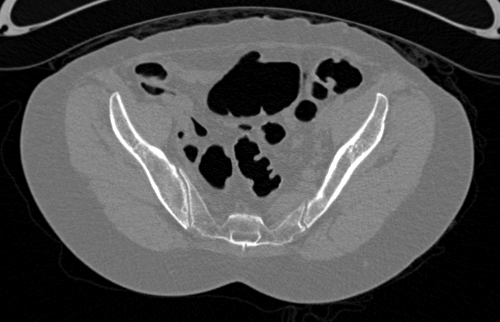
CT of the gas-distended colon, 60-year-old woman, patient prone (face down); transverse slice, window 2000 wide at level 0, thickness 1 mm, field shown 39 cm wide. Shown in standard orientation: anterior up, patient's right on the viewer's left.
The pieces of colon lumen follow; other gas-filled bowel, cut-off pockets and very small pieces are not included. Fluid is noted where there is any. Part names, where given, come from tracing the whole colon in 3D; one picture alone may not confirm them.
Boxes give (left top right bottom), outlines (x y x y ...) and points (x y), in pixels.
Height: about 8 cm below the iliac crests. The open lumen of the colon shows in 7 places.
1. Sigmoid colon near the rectum, on the patient's right: (199 146 231 187); 2.3 cm wide.
2. Transverse colon, near the midline: (208 52 298 116); 3.7 cm wide.
3. Sigmoid colon, near the midline: outline (244 138 256 144 258 153 252 157 255 162 262 158 267 159 268 164 265 169 267 171 271 170 268 178 271 180 277 175 279 177 277 186 265 195 257 194 253 188 254 180 246 176 240 169 239 160 236 157 235 145 240 139); 1.5 cm wide.
4. Sigmoid colon, near the midline: (262 123 284 143); 1.4 cm wide.
5. Sigmoid colon, on the patient's left: (295 101 316 120); 1.4 cm wide.
6. Sigmoid colon, on the patient's left: (313 83 326 98); 1.0 cm wide.
7. Sigmoid colon, on the patient's left: outline (328 59 331 59 332 63 345 61 350 66 355 68 361 76 359 83 355 86 348 87 342 92 337 92 334 90 337 82 333 77 327 75 324 77 324 81 316 73 320 64); 1.7 cm wide.
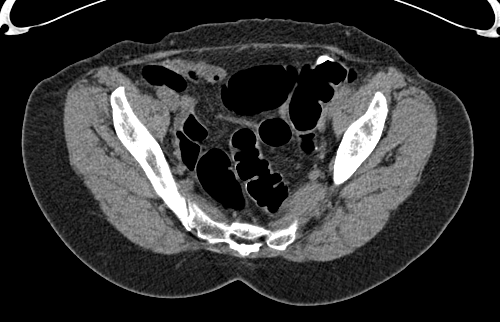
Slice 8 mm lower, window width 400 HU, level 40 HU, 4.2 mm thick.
Colon lumen: 6 pieces.
1. Sigmoid colon near the rectum, near the midline: outline (212 151 221 152 226 157 228 162 225 165 225 169 233 175 233 179 238 186 241 199 240 205 227 203 219 199 203 185 198 175 198 165 201 159); 2.2 cm wide.
2. Transverse colon, near the midline: (229 67 286 113); 3.2 cm wide.
3. Sigmoid colon, near the midline: (233 130 254 147); 1.3 cm wide.
4. Sigmoid colon, near the midline: outline (252 151 256 152 256 158 259 161 266 163 265 169 270 176 275 174 279 176 279 179 271 184 271 188 275 190 282 184 282 187 285 189 283 197 274 210 271 210 266 203 259 203 258 199 248 189 248 184 259 180 261 174 257 172 244 179 239 174 237 166 243 160 241 158 236 159 235 157); 1.5 cm wide.
5. Sigmoid colon, near the midline: (259 120 289 144); 1.9 cm wide.
6. Sigmoid colon, on the patient's left: outline (327 61 344 70 344 76 337 83 329 79 323 80 332 90 331 96 327 100 315 97 314 102 320 110 314 125 298 128 292 119 290 107 300 86 302 75 305 71 317 69); 2.1 cm wide; gas, with bright residue at its wall.
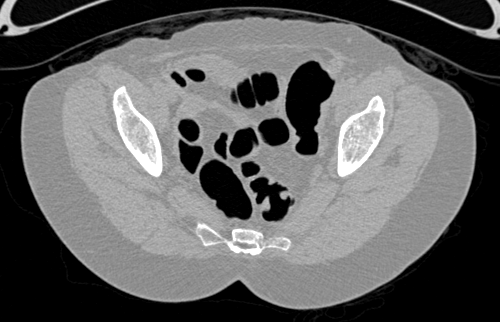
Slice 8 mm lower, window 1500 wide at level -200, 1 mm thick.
Colon lumen: 7 pieces.
1. Upper rectum or lowest sigmoid colon, near the midline: outline (213 160 228 167 240 182 250 202 251 211 248 217 228 216 218 207 217 200 204 190 200 172 203 166); 2.6 cm wide.
2. Sigmoid colon, near the midline: (230 128 257 156); 1.5 cm wide.
3. Transverse colon, near the midline: (238 73 278 107); 1.8 cm wide.
4. Sigmoid colon, near the midline: (242 162 258 176); 0.9 cm wide.
5. Sigmoid colon, near the midline: outline (258 178 265 178 267 180 266 183 270 186 276 183 277 185 285 188 278 192 278 196 282 200 284 201 288 197 289 198 289 203 282 217 276 220 268 220 263 216 263 213 268 212 271 208 270 196 267 194 264 196 261 202 257 202 256 198 258 192 253 190 251 187 251 182); 1.2 cm wide.
6. Sigmoid colon, near the midline: (259 119 288 144); 1.9 cm wide.
7. Sigmoid colon, on the patient's left: outline (311 61 318 64 333 84 329 95 319 103 319 115 313 126 317 137 316 151 301 153 296 149 301 137 287 115 286 98 293 74 300 66); 3.1 cm wide.